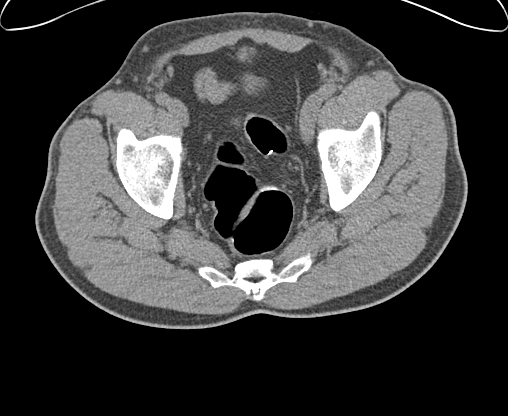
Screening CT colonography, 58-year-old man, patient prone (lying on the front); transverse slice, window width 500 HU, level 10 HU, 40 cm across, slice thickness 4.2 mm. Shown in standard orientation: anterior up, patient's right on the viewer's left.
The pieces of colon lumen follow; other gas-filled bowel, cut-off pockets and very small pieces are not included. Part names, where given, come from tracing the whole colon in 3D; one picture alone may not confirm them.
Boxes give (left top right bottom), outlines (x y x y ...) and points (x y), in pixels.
The slice lies about 11 cm below the top of the iliac crests. Colon lumen: 4 pieces.
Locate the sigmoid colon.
Near the midline, (247 118 284 152), 2.0 cm wide, no fluid.
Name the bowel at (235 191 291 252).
Rectum, 3.2 cm wide, gas-filled; some tagged residue lies along the wall.
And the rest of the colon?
Upper rectum or lowest sigmoid colon, near the midline, outline (219 167 239 170 252 181 252 189 236 211 226 235 223 235 215 224 220 211 216 199 206 195 206 187), 2.9 cm wide, filled with gas.
Upper rectum or lowest sigmoid colon, near the midline, (219 147 240 161), 1.1 cm wide, gas-filled, no fluid.